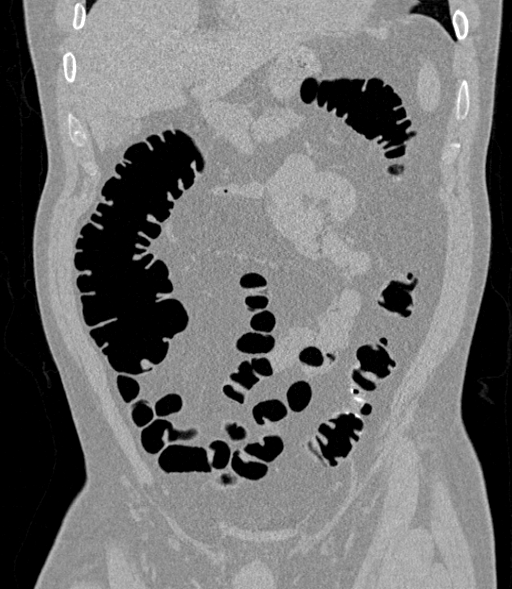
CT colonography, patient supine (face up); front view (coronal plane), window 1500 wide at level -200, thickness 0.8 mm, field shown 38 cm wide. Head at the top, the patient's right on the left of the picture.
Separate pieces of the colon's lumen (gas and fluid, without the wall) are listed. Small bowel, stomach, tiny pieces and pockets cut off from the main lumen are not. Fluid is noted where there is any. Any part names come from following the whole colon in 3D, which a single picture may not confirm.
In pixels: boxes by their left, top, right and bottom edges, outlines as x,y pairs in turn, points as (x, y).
The open lumen of the colon shows in 7 places.
1. Stretch from the ascending colon to the cecum, on the patient's right: outline (166,131,189,137,203,166,197,170,195,159,190,162,192,183,185,188,178,178,177,198,166,191,172,202,166,218,145,215,160,231,153,238,137,231,149,244,135,242,145,250,131,259,151,254,144,269,156,260,165,265,172,288,157,291,154,302,178,301,187,320,182,330,161,338,167,348,158,363,143,357,141,372,119,371,102,350,109,342,99,346,90,334,118,318,86,322,81,297,96,291,81,291,77,284,80,275,92,271,76,267,75,255,83,251,76,245,88,223,104,229,91,217,103,215,100,203,114,203,102,189,113,176,122,178,118,164,132,163,126,151,140,142,152,151,147,138,165,142); 4.3 cm wide.
2. Descending colon running into the left colic (splenic) flexure, on the patient's left: outline (311,78,319,86,323,81,364,80,360,87,363,92,369,80,380,80,382,87,388,85,400,99,400,104,391,109,396,111,402,107,405,112,405,116,395,123,408,120,410,123,404,132,413,134,400,144,384,148,390,139,378,143,383,138,381,134,368,138,358,132,346,122,347,112,338,116,335,106,328,111,328,102,319,105,316,94,310,102,305,102,300,90,303,82); 3.3 cm wide.
3. Sigmoid colon, on the patient's left: outline (336,413,359,414,363,425,360,431,353,428,352,432,357,437,357,440,349,436,350,449,345,456,334,456,333,459,336,464,331,465,330,460,323,455,317,439,325,447,327,446,328,438,319,431,319,427,321,424,324,424,331,430,334,430,336,423,330,420,336,420,338,418); 1.6 cm wide; under 5% fluid, tagged (260 HU), fluid at (l=352, t=413, r=361, b=420).
4. Sigmoid colon, on the patient's left: (l=353, t=371, r=374, b=389); 0.6 cm wide.
5. Sigmoid colon, on the patient's left: outline (363,346,367,346,374,351,378,351,379,346,386,352,388,357,394,363,393,366,389,363,386,366,387,370,389,371,387,374,379,376,375,372,370,370,361,369,361,363,357,356,357,351); 1.6 cm wide.
6. Sigmoid-descending junction, on the patient's left: outline (392,281,405,285,414,284,411,289,405,290,411,299,411,302,405,307,405,309,410,312,406,316,397,311,391,311,389,308,379,303,383,304,385,302,383,291); 1.8 cm wide.
7. Descending colon near the left colic (splenic) flexure, on the patient's left: (l=385, t=146, r=404, b=157); 0.6 cm wide.